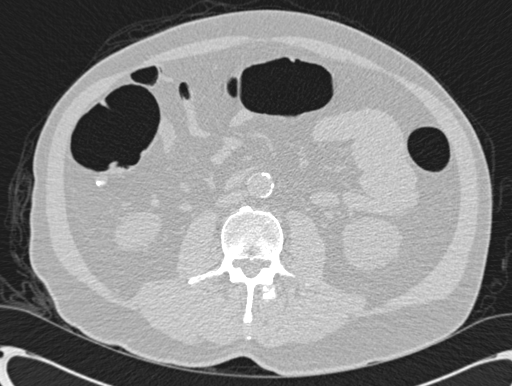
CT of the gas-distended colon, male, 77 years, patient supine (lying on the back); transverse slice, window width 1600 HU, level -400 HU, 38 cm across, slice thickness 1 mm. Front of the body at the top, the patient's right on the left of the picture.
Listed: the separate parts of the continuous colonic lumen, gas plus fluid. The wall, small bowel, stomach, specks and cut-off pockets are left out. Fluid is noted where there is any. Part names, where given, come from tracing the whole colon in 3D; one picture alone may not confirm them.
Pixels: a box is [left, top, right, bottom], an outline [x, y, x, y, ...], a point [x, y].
Height: about 4 cm above the iliac crests. 4 separate pieces of colon lumen.
| Part | Side | Place | Width |
| --- | --- | --- | --- |
| colon | on the patient's right | [71, 85, 159, 170] | 4.0 cm |
| colon | near the midline | [228, 79, 236, 96] | 0.6 cm |
| colon | near the midline | [241, 58, 332, 114] | 4.0 cm |
| colon | on the patient's left | [408, 128, 449, 170] | 2.8 cm |